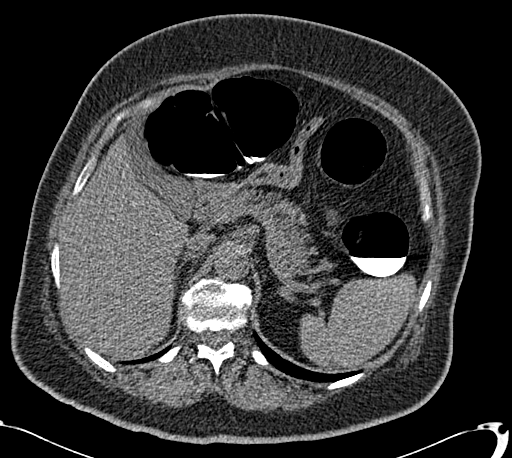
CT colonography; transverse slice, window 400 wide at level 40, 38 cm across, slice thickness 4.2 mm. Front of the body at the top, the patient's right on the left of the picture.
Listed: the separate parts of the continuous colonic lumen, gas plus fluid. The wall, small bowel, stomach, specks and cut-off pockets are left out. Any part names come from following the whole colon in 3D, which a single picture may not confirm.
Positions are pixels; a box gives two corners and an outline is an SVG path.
Position: supine (lying on the back), as the fluid layers on the back side.
Level: about 12 cm above the top of the iliac crests. The open lumen of the colon shows in 5 places.
1. Colon, near the midline: outline M189 91L208 97L210 108L203 116L210 115L221 124L243 160L241 164L234 153V167L222 175H188L176 166L173 155L169 161L162 162L150 148L151 116L170 98L175 110L176 96Z; 4.2 cm wide; under 5% fluid, tagged (880 HU), up to 4 mm deep, fluid at x1=190 y1=172 x2=215 y2=177.
2. Colon, on the patient's left: x1=213 y1=78 x2=296 y2=156; 4.6 cm wide; gas, with bright residue at its wall.
3. Colon, on the patient's left: x1=322 y1=120 x2=384 y2=182; 3.3 cm wide; filled with gas.
4. Colon, on the patient's left: x1=344 y1=221 x2=357 y2=244; 0.8 cm wide; filled with gas.
5. Colon, on the patient's left: x1=351 y1=215 x2=406 y2=276; 3.4 cm wide; fluid fills about 30%, tagged bright, near 950 HU, up to 16 mm deep, fluid at x1=352 y1=255 x2=404 y2=276.